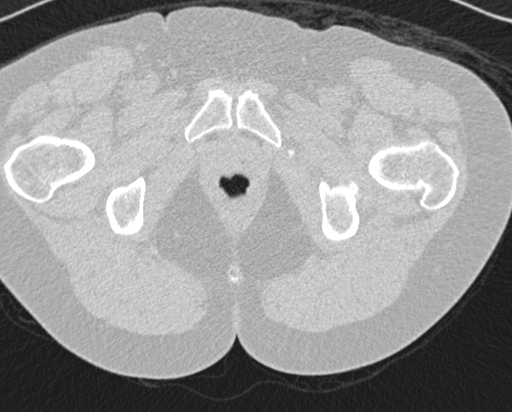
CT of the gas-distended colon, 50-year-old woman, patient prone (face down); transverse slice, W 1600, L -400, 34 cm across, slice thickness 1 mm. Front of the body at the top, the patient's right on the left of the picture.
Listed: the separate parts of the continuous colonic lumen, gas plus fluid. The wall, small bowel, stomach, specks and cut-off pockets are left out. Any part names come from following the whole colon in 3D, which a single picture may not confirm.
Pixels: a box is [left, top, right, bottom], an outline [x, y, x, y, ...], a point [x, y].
Height: about 17 cm below the top of the iliac crests. One piece of colon lumen.
1. Rectum: [221, 175, 247, 195]; 1.1 cm wide; no fluid.